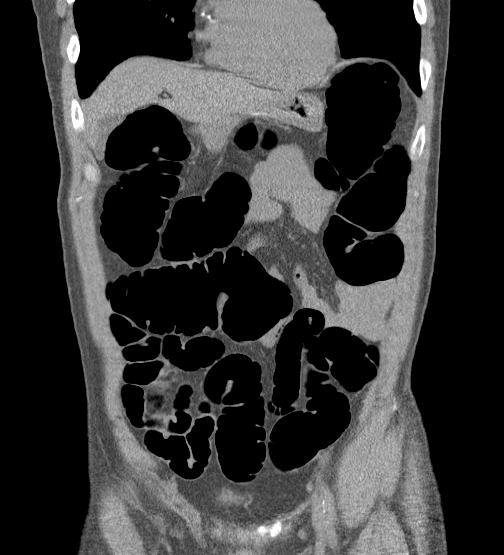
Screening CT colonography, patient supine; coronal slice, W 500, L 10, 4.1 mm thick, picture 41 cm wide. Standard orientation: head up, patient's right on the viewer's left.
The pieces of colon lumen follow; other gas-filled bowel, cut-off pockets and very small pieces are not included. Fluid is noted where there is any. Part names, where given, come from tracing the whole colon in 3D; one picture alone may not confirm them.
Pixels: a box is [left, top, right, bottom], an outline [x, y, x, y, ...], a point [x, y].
12 separate pieces of colon lumen.
1. Loop of colon, on the patient's right: outline [163, 163, 175, 164, 177, 168, 151, 172, 163, 178, 174, 177, 177, 185, 171, 196, 156, 195, 166, 200, 167, 206, 161, 210, 163, 216, 153, 231, 157, 234, 155, 246, 133, 259, 126, 259, 109, 246, 102, 233, 102, 227, 109, 225, 102, 220, 102, 215, 111, 212, 104, 208, 109, 202, 106, 196, 113, 186, 122, 191, 125, 187, 120, 183, 126, 178]; 4.1 cm wide.
2. Loop of colon, on the patient's right: [106, 107, 188, 168]; 3.1 cm wide.
3. Loop of colon, on the patient's right: outline [232, 248, 239, 249, 241, 258, 246, 253, 255, 259, 290, 297, 288, 312, 260, 336, 234, 338, 223, 329, 229, 324, 222, 315, 230, 296, 221, 288, 214, 298, 215, 326, 206, 323, 190, 334, 177, 332, 176, 323, 170, 331, 163, 323, 163, 332, 154, 332, 150, 330, 150, 318, 144, 318, 143, 325, 139, 325, 113, 308, 113, 289, 119, 278, 124, 278, 124, 301, 129, 296, 134, 273, 141, 280, 149, 270, 170, 267, 176, 272, 182, 265, 192, 272, 196, 263, 208, 276, 207, 260, 220, 253, 224, 266]; 4.5 cm wide.
4. Loop of colon, on the patient's right: outline [227, 175, 241, 178, 249, 191, 243, 200, 246, 210, 236, 211, 242, 220, 230, 241, 213, 246, 202, 255, 191, 250, 189, 257, 167, 257, 163, 236, 169, 222, 174, 223, 172, 215, 176, 204, 199, 197, 199, 203, 203, 205, 215, 184]; 3.8 cm wide.
5. Loop of colon, near the midline: [207, 355, 264, 479]; 3.2 cm wide.
6. Loop of colon, near the midline: [238, 127, 255, 146]; 1.2 cm wide.
7. Loop of colon, on the patient's left: outline [313, 385, 329, 386, 345, 398, 347, 408, 343, 411, 349, 414, 348, 422, 334, 440, 318, 447, 303, 463, 288, 468, 281, 466, 271, 454, 270, 445, 276, 445, 271, 434, 276, 424, 286, 416, 300, 412, 315, 416, 318, 413, 316, 408, 308, 408, 314, 398, 310, 394]; 3.7 cm wide.
8. Loop of colon, on the patient's left: outline [334, 328, 345, 331, 350, 338, 356, 337, 363, 344, 361, 356, 374, 368, 374, 374, 356, 389, 349, 389, 332, 373, 335, 365, 333, 359, 322, 355, 327, 365, 324, 370, 311, 361, 315, 343, 324, 332]; 2.6 cm wide.
9. Loop of colon, on the patient's left: outline [322, 160, 330, 165, 336, 175, 338, 186, 336, 188, 325, 185, 317, 175, 317, 163]; 1.4 cm wide.
10. Loop of colon, on the patient's left: outline [333, 217, 364, 234, 361, 238, 349, 235, 352, 242, 342, 247, 340, 256, 353, 253, 363, 242, 367, 241, 371, 247, 382, 237, 395, 237, 401, 245, 402, 257, 397, 272, 388, 278, 363, 284, 350, 283, 338, 275, 332, 262, 334, 258, 330, 257, 324, 244, 325, 233]; 3.0 cm wide.
11. Loop of colon, on the patient's left: [326, 63, 399, 177]; 4.9 cm wide.
12. Loop of colon, on the patient's left: outline [392, 151, 403, 155, 407, 161, 403, 207, 396, 219, 385, 228, 371, 229, 339, 212, 343, 198, 362, 178, 373, 174, 381, 177, 386, 175, 379, 171, 378, 164]; 4.3 cm wide.